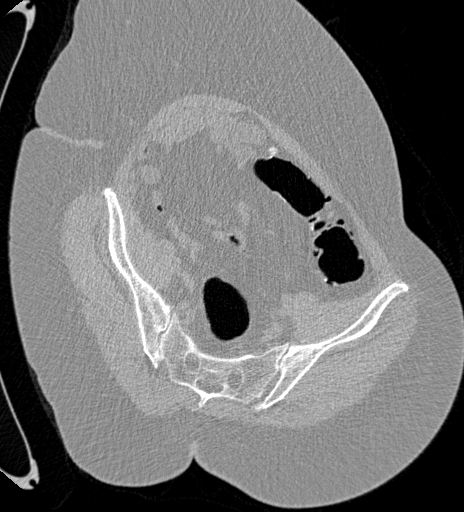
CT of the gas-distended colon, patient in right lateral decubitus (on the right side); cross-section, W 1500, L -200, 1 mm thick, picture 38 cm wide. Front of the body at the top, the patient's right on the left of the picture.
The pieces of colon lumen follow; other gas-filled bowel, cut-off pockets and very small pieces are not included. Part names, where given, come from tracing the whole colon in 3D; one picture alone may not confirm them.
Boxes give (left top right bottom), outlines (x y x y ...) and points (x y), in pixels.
Height: about 7 cm below the iliac crests. 3 separate pieces of colon lumen.
Upper rectum or lowest sigmoid colon, near the midline, at (204 278 248 339): 3.1 cm wide, no fluid. Sigmoid colon, on the patient's left, at outline (273 157 290 162 319 189 324 199 328 197 330 199 324 201 322 206 313 213 305 215 299 212 279 191 270 188 256 172 257 161 267 161): 2.5 cm wide, no fluid. Sigmoid colon near the descending colon, on the patient's left, at (315 227 363 282): 2.9 cm wide, no fluid.